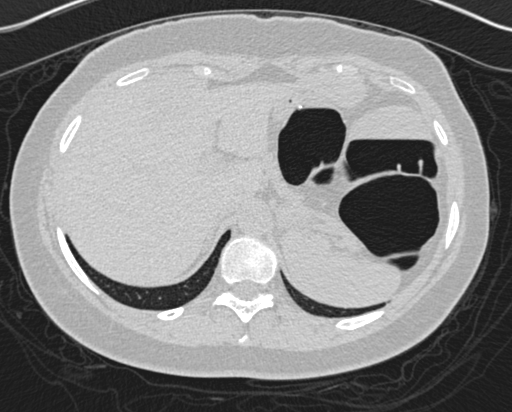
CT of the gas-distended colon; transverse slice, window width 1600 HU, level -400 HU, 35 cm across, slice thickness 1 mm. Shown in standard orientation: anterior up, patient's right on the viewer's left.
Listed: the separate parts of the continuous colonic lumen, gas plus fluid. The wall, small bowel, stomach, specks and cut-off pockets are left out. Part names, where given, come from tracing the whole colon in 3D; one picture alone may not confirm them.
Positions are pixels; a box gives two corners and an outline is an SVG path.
Patient prone (face down): fluid settles along the front wall.
Level: about 18 cm above the iliac crests. Colon lumen: 5 pieces.
| Part | Side | Place | Width | Content |
| --- | --- | --- | --- | --- |
| loop of colon | on the patient's left | x1=278 y1=104 x2=345 y2=184 | 3.7 cm | a little fluid, up to 3 mm deep, fluid at x1=306 y1=104 x2=325 y2=108 |
| loop of colon | on the patient's left | x1=314 y1=169 x2=332 y2=182 | 0.8 cm | filled with gas |
| loop of colon | on the patient's left | x1=339 y1=175 x2=438 y2=255 | 5.2 cm | gas-filled, no fluid |
| loop of colon | on the patient's left | x1=346 y1=105 x2=436 y2=179 | 4.0 cm | 45% of it is fluid, not tagged, about 50 HU, up to 26 mm deep, fluid at x1=350 y1=105 x2=431 y2=142 |
| loop of colon | on the patient's left | x1=392 y1=256 x2=416 y2=268 | 0.8 cm | no fluid |